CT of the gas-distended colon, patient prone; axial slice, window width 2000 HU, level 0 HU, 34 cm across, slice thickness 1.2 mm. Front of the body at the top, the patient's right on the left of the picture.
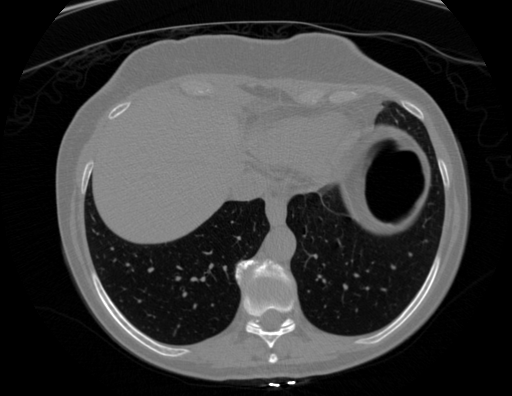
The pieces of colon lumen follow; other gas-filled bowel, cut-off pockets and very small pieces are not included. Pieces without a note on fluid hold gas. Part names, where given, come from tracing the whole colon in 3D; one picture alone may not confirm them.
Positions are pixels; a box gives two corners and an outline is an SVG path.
The slice lies about 19 cm above the top of the iliac crests. One piece of colon lumen.
Splenic flexure, on the patient's left, at x1=366 y1=141 x2=423 y2=221: 3.8 cm wide.